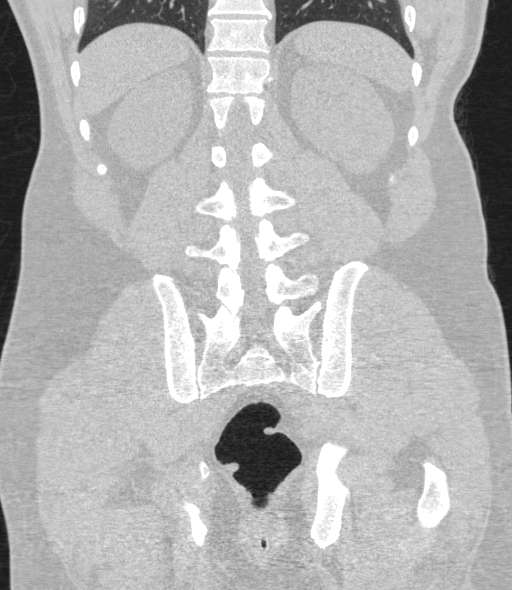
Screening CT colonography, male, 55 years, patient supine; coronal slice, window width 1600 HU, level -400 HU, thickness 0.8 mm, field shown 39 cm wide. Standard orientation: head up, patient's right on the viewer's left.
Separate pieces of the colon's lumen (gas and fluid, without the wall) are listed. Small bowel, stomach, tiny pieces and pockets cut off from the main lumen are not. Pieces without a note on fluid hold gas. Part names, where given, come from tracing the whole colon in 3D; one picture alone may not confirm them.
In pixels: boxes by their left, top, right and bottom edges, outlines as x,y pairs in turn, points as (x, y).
Colon lumen: one piece.
1. Rectum, near the midline: outline (259,403,270,405,279,415,273,426,262,429,263,434,285,435,300,455,299,463,273,491,264,493,267,494,261,497,262,503,257,503,260,505,256,504,259,500,252,490,235,478,240,465,236,461,223,463,216,455,216,445,226,426,246,406); 3.9 cm wide.